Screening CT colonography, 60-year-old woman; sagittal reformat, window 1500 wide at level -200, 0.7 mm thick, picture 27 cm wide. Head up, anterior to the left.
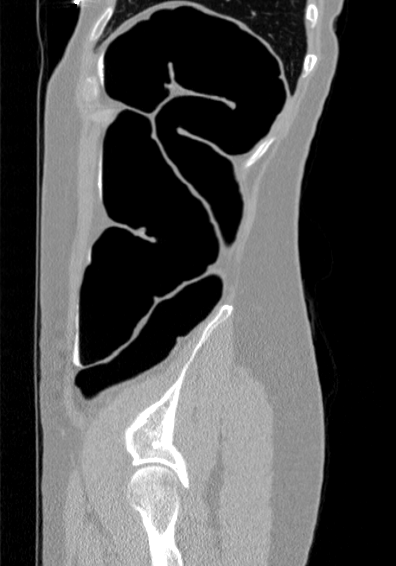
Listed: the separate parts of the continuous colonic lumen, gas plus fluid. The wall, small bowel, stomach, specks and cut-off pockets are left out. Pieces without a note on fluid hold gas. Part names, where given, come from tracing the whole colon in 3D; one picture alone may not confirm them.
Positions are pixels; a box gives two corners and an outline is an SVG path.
Patient prone: fluid settles along the front wall.
The plane lies 10 cm left of the midline. 3 separate pieces of colon lumen.
1. Transverse colon: outline M126 109L146 117L150 138L161 156L203 206L217 240V255L196 277L182 280L162 296L154 294L152 304L133 327L128 340L102 359L77 366L73 362L76 313L80 311L77 305L95 242L112 227L125 229L151 243L157 241L155 236L146 234L145 226L133 228L113 220L99 196L101 147L107 129Z; 5.1 cm wide; a little fluid, contrast-tagged, about 350 HU, up to 7 mm deep, fluid at x1=98 y1=147 x2=102 y2=200 and x1=73 y1=312 x2=82 y2=366.
2. Sigmoid-descending junction: outline M210 275L220 279V297L201 321L186 334L175 337L162 360L86 397L75 382L79 371L112 361L140 334L161 301Z; 2.6 cm wide.
3. Descending colon running into the splenic flexure: outline M182 6L230 21L257 39L277 62V77L285 93L268 131L245 152L227 153L213 141L181 126L175 128L179 135L202 142L231 164L242 205L234 238L229 243L211 205L168 156L157 134L156 116L175 97L209 98L232 110L236 102L183 87L175 80L171 61L166 64L169 82L163 83L168 94L150 112L114 99L102 88L99 79L107 49L116 38L161 9L171 11Z; 5.1 cm wide; under 5% fluid, contrast-tagged, about 390 HU, up to 4 mm deep, fluid at x1=99 y1=66 x2=104 y2=88.